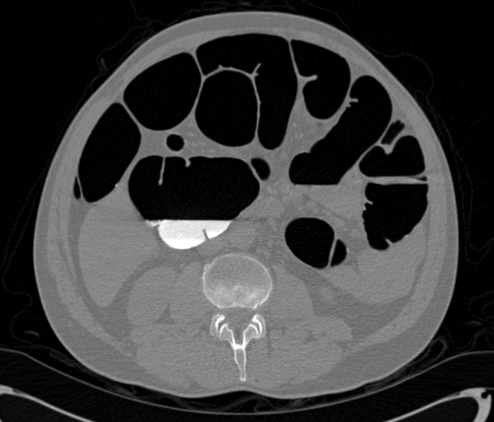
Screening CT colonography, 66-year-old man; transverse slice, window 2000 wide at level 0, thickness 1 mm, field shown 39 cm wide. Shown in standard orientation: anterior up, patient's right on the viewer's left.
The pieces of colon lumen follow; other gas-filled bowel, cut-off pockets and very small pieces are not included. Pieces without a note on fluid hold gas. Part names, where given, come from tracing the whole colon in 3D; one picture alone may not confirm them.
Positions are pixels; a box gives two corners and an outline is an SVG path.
The fluid lies against the back wall of the bowel, so the patient is supine (lying on the back).
The slice lies about 4 cm above the iliac crests. The open lumen of the colon shows in 9 places.
1. Colonic loop, on the patient's right: outline M115 103L122 106L135 124L140 136L139 144L113 187L98 199L88 201L79 177L80 160L98 121Z; 3.7 cm wide.
2. Colonic loop, on the patient's right: x1=124 y1=53 x2=200 y2=129; 4.8 cm wide.
3. Colonic loop, on the patient's right: x1=129 y1=156 x2=258 y2=249; 5.9 cm wide; fluid fills about 20%, tagged bright, near 840 HU, up to 24 mm deep, fluid at x1=144 y1=219 x2=230 y2=249.
4. Colonic loop, near the midline: x1=196 y1=71 x2=256 y2=145; 4.7 cm wide.
5. Colonic loop, near the midline: x1=252 y1=159 x2=269 y2=178; 0.9 cm wide.
6. Colonic loop, on the patient's left: x1=286 y1=218 x2=333 y2=267; 3.3 cm wide.
7. Colonic loop, on the patient's left: x1=331 y1=240 x2=345 y2=265; 0.9 cm wide.
8. Colonic loop, on the patient's left: x1=360 y1=136 x2=423 y2=175; 2.5 cm wide.
9. Colonic loop, on the patient's left: x1=363 y1=183 x2=426 y2=248; 3.8 cm wide.